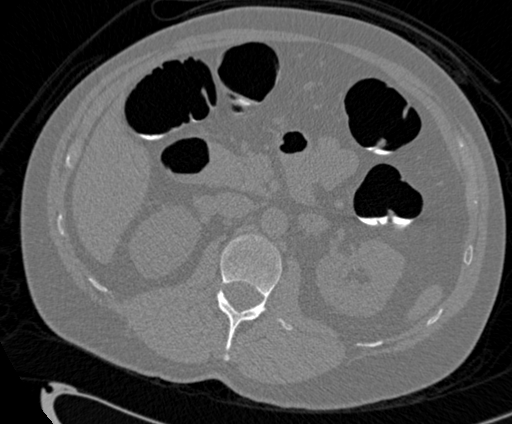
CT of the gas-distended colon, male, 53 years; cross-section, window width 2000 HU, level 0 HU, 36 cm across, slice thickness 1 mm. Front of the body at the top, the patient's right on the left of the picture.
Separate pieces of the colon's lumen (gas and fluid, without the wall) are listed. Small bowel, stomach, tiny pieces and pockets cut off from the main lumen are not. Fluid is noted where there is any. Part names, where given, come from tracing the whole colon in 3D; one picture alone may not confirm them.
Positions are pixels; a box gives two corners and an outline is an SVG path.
Patient supine (face up): fluid settles along the back wall.
Level: about 10 cm above the iliac crests. Colon lumen: 4 pieces.
1. Hepatic flexure running into the ascending colon, on the patient's right: x1=125 y1=58 x2=215 y2=133; 3.9 cm wide; gas, with bright residue at its wall.
2. Transverse colon near the hepatic flexure, near the midline: x1=218 y1=43 x2=277 y2=104; 3.5 cm wide; under 5% fluid, contrast-tagged, about 490 HU, up to 6 mm deep, fluid at x1=238 y1=97 x2=253 y2=104.
3. Transverse colon, on the patient's left: x1=345 y1=79 x2=420 y2=155; 3.7 cm wide; about 5% fluid, tagged (640 HU), up to 8 mm deep, fluid at x1=366 y1=144 x2=391 y2=155.
4. Descending colon near the splenic flexure, on the patient's left: x1=354 y1=164 x2=421 y2=226; 3.5 cm wide; about 15% fluid, tagged (1060 HU), up to 10 mm deep, fluid at x1=359 y1=213 x2=412 y2=226.